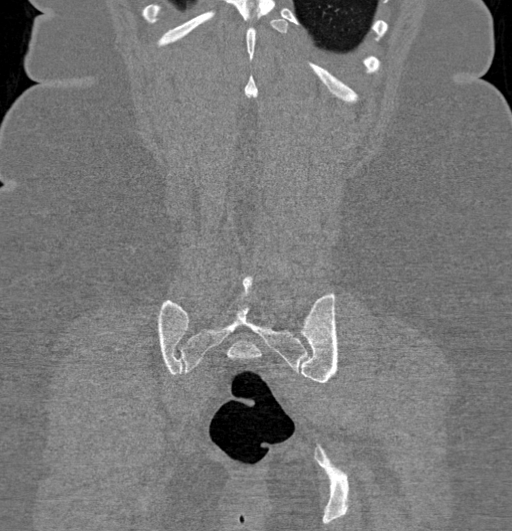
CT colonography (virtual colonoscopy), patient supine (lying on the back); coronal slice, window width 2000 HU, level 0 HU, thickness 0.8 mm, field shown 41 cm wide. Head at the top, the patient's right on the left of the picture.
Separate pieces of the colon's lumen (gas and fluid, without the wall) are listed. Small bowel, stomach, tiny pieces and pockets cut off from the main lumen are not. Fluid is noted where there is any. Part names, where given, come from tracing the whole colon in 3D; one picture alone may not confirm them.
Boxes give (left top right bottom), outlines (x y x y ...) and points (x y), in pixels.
One piece of colon lumen.
1. Loop of colon, across the midline: outline (246 372 257 375 265 383 293 423 293 431 286 439 261 441 259 446 267 450 254 462 232 457 210 435 212 420 228 402 254 407 256 403 251 397 232 393 235 377); 3.9 cm wide.